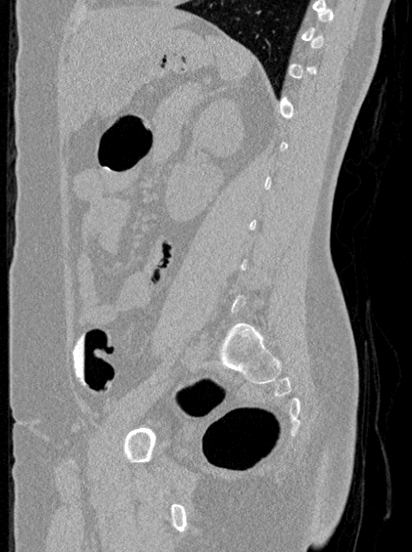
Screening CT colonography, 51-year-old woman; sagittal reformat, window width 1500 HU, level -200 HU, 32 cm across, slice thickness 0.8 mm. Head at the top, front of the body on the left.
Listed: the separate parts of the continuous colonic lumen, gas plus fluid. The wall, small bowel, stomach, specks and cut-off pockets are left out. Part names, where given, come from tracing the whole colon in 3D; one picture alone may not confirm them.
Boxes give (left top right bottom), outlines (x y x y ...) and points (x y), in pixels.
Patient prone: fluid settles along the front wall.
The plane lies 3 cm left of the midline. Colon lumen: 4 pieces.
| Part | Place | Width | Content |
| --- | --- | --- | --- |
| sigmoid colon | (74 330 113 389) | 2.2 cm | fluid fills about 25%, tagged bright, near 590 HU, up to 10 mm deep, fluid at (74 336 86 383) |
| transverse colon | (99 116 151 170) | 3.4 cm | gas-filled, no fluid |
| sigmoid colon | (177 380 224 416) | 2.4 cm | no fluid |
| rectum near the sigmoid colon | (203 408 278 469) | 4.4 cm | no fluid |